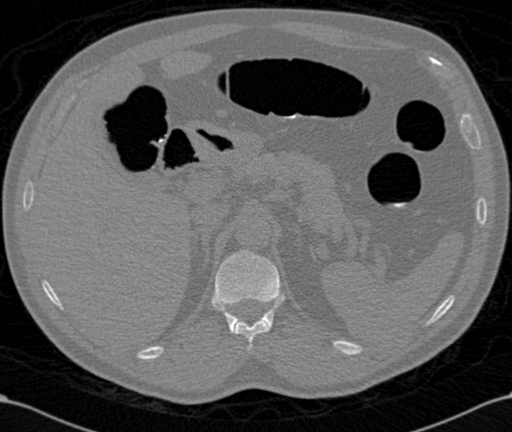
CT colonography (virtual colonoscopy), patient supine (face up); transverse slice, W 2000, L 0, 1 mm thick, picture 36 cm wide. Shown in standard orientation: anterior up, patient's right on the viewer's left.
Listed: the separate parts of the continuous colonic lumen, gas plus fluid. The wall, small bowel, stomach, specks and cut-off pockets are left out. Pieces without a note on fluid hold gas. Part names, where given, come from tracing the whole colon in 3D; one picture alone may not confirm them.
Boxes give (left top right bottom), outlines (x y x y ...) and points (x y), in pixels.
Level: about 16 cm above the iliac crests. 4 separate pieces of colon lumen.
1. Right colic (hepatic) flexure, on the patient's right: (104 86 166 170); 3.2 cm wide.
2. Transverse colon, on the patient's left: (229 59 369 119); 4.0 cm wide; under 5% fluid, contrast-tagged, about 220 HU, up to 6 mm deep, fluid at (282 112 303 119).
3. Descending colon, on the patient's left: (368 153 419 206); 3.3 cm wide; fluid fills about 5%, tagged bright, near 320 HU, up to 4 mm deep, fluid at (388 201 405 206).
4. Transverse colon near the left colic (splenic) flexure, on the patient's left: (397 101 444 149); 2.9 cm wide.